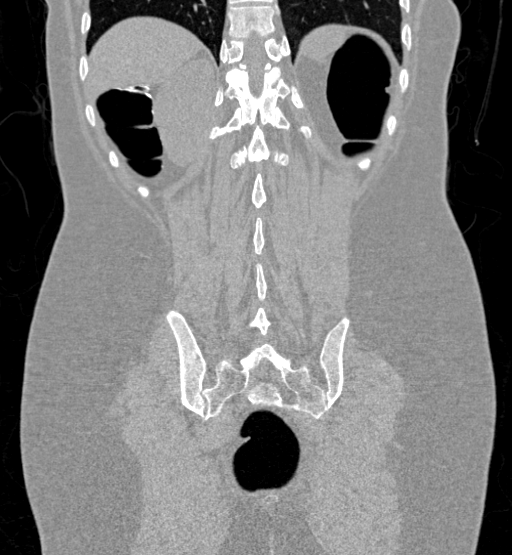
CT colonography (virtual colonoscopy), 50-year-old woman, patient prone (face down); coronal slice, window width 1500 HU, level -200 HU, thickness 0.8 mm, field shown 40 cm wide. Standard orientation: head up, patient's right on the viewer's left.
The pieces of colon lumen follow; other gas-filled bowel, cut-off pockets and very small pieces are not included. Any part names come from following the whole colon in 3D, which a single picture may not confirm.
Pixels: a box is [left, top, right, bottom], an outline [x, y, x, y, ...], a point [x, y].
4 separate pieces of colon lumen.
1. Right colic (hepatic) flexure running into the ascending colon, on the patient's right: outline [113, 89, 145, 95, 150, 99, 151, 122, 132, 127, 156, 129, 161, 154, 151, 158, 160, 161, 160, 169, 155, 174, 148, 176, 135, 170, 128, 162, 130, 159, 106, 130, 97, 100]; 3.1 cm wide; gas, with bright residue at its wall.
2. Rectum, near the midline: [234, 412, 298, 489]; 4.3 cm wide; no fluid.
3. Descending colon running into the splenic flexure, on the patient's left: [327, 35, 390, 138]; 4.6 cm wide; filled with gas.
4. Descending colon, on the patient's left: [343, 142, 372, 155]; 1.0 cm wide; no fluid.